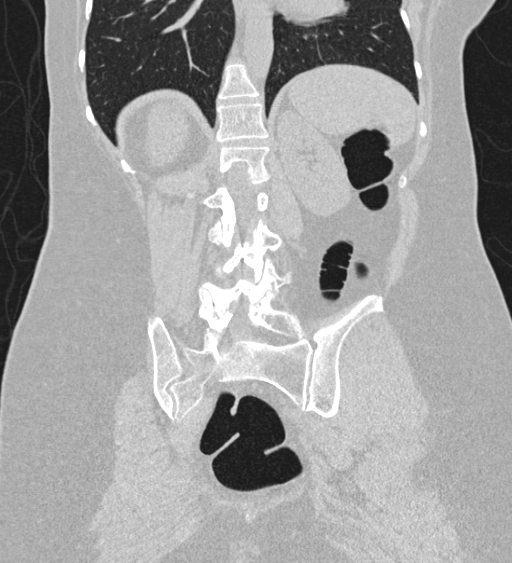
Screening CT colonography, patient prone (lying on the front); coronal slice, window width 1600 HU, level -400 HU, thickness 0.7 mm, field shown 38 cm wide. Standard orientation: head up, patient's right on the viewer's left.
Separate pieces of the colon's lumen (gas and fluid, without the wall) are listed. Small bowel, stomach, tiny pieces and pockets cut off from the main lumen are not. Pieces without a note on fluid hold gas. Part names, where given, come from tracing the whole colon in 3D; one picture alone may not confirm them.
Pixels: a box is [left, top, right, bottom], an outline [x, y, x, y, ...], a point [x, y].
Colon lumen: 3 pieces.
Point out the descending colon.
On the patient's left, [342, 129, 391, 189], 2.9 cm wide; on the patient's left, [360, 184, 387, 208], 1.5 cm wide.
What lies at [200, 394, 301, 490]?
Rectum near the sigmoid colon, 3.5 cm wide.